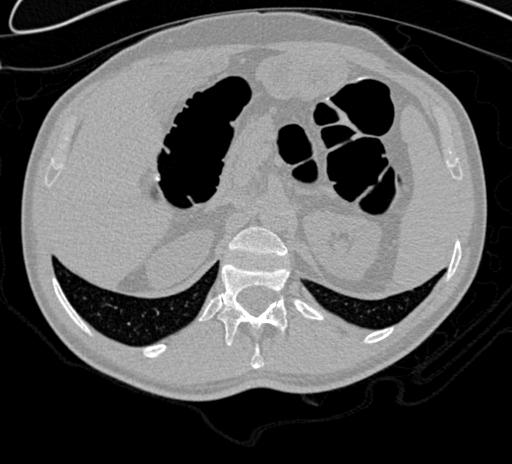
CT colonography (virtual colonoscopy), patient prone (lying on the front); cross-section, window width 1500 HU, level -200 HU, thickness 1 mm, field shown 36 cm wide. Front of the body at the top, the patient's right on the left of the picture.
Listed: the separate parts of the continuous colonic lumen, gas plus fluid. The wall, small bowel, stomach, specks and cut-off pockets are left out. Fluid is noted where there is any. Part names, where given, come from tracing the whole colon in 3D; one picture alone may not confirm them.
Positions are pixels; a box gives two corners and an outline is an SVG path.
Level: about 13 cm above the top of the iliac crests. Colon lumen: 7 pieces.
Transverse colon near the hepatic flexure, on the patient's right, at outline M228 77L243 79L250 97L228 122L232 136L220 159L223 165L215 191L198 202L187 194L191 205L177 206L168 200L159 184V155L162 149L167 155L171 152L164 140L178 126L175 118L189 107L188 99Z: 3.9 cm wide. Sigmoid colon, on the patient's left, at x1=277 y1=124 x2=311 y2=163: 2.1 cm wide. Sigmoid colon, on the patient's left, at x1=293 y1=160 x2=316 y2=181: 1.3 cm wide. Left colic (splenic) flexure, on the patient's left, at x1=314 y1=103 x2=337 y2=124: 1.3 cm wide. Left colic (splenic) flexure, on the patient's left, at x1=321 y1=126 x2=354 y2=147: 1.2 cm wide. Descending colon running into the left colic (splenic) flexure, on the patient's left, at x1=327 y1=137 x2=394 y2=213: 3.3 cm wide. Left colic (splenic) flexure running into the transverse colon, on the patient's left, at x1=331 y1=80 x2=393 y2=135: 3.2 cm wide.